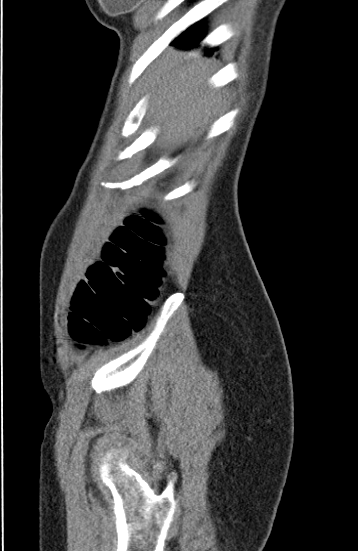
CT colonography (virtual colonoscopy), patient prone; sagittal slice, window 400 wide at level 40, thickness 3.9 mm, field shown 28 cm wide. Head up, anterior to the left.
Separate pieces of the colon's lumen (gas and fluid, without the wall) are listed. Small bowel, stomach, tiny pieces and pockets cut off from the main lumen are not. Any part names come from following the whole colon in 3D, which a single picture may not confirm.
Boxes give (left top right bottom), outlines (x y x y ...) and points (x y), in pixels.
The plane lies 11 cm right of the midline. The open lumen of the colon shows in 3 places.
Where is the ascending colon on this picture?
Outline (130 219 138 219 149 223 157 231 162 240 162 243 150 240 137 233 134 229 126 224 126 222), 1.1 cm wide, filled with gas.
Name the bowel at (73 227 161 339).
Cecum near the ascending colon, 2.6 cm wide, gas-filled, no fluid.
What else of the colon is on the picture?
Cecum, outline (71 314 78 317 81 321 101 334 103 338 101 341 99 339 95 339 92 341 81 341 75 338 70 330 70 326 65 326 63 323 70 320 69 316), 1.4 cm wide, a trace of fluid.